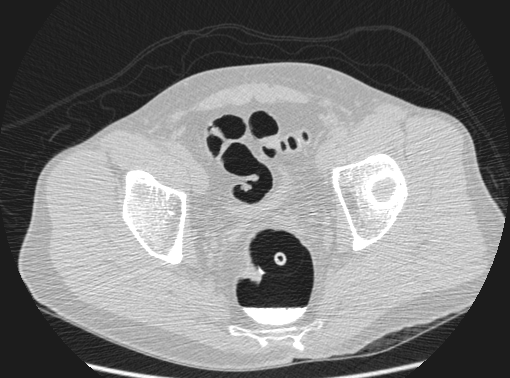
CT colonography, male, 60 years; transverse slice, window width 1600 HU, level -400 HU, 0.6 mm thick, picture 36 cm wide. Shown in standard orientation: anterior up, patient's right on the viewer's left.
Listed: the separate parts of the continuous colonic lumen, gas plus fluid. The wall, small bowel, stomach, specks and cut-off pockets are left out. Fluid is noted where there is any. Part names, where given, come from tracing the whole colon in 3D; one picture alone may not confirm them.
Positions are pixels; a box gives two corners and an outline is an SVG path.
Position: supine (face up), as the fluid layers on the back side.
Height: about 12 cm below the iliac crests. Colon lumen: one piece.
Rectum near the sigmoid colon, near the midline, at x1=237 y1=230 x2=312 y2=325: 3.6 cm wide, 20% of it is fluid, contrast-tagged, about 1020 HU, up to 15 mm deep, fluid at x1=242 y1=305 x2=305 y2=325.